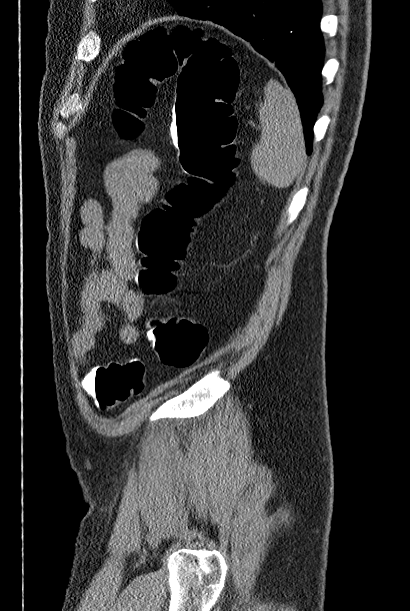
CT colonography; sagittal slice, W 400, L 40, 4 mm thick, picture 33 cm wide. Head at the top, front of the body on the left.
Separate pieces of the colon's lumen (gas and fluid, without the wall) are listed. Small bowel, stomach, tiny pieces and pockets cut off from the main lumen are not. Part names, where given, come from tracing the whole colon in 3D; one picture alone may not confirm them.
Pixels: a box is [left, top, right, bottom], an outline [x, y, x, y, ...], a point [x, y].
The fluid lies against the anterior wall of the bowel, so the patient is prone (lying on the front).
The plane lies 13 cm left of the midline. The open lumen of the colon shows in 4 places.
| Part | Place | Width | Content |
| --- | --- | --- | --- |
| sigmoid colon near the descending colon | [83, 363, 142, 404] | 2.4 cm | fluid fills about 15%, tagged (780 HU), up to 13 mm deep, fluid at [83, 368, 98, 396] |
| transverse colon | [114, 112, 142, 136] | 1.5 cm | gas only |
| descending colon running into the splenic flexure | outline [158, 29, 167, 37, 177, 30, 196, 33, 200, 41, 214, 40, 229, 51, 217, 60, 235, 63, 233, 97, 212, 101, 231, 109, 225, 118, 235, 120, 233, 137, 219, 148, 232, 146, 236, 163, 215, 199, 188, 213, 182, 257, 171, 259, 175, 266, 166, 271, 170, 284, 152, 291, 137, 279, 153, 269, 143, 263, 151, 255, 136, 246, 144, 221, 158, 210, 169, 214, 166, 207, 177, 210, 168, 195, 190, 189, 190, 180, 220, 186, 187, 171, 171, 132, 179, 78, 195, 50, 181, 62, 172, 42, 173, 73, 160, 80, 143, 76, 155, 88, 151, 104, 125, 101, 142, 116, 119, 105, 116, 88, 128, 47] | 4.5 cm | under 5% fluid, contrast-tagged, about 640 HU, fluid at [171, 108, 181, 152] |
| descending colon | [148, 319, 206, 365] | 3.1 cm | about 5% fluid, tagged bright, near 490 HU, up to 8 mm deep, fluid at [148, 329, 157, 342] |